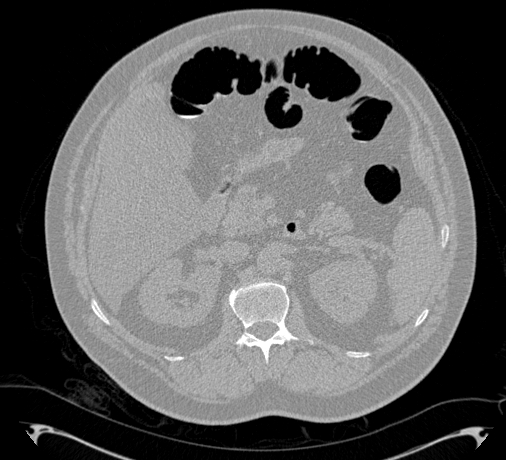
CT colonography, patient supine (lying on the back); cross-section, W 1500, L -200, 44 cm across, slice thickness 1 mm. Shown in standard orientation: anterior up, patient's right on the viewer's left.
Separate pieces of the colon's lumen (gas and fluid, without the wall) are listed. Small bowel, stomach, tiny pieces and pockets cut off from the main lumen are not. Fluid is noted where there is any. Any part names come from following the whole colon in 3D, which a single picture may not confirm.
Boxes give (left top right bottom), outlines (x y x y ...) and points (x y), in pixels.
Height: about 10 cm above the iliac crests. Colon lumen: 5 pieces.
Transverse colon, on the patient's right, at outline (215 47 231 50 237 60 241 54 251 63 257 60 261 76 259 87 251 93 241 93 237 89 239 79 233 77 230 82 232 89 228 93 217 90 206 103 183 101 201 110 200 113 176 112 171 103 175 76 181 66 199 51 205 48 213 51): 3.6 cm wide, gas-filled; some tagged residue lies along the wall. Transverse colon, near the midline, at (265 63 275 81): 0.7 cm wide. Transverse colon, on the patient's left, at (284 46 359 100): 3.6 cm wide. Transverse colon, on the patient's left, at outline (373 98 388 102 391 108 386 114 378 132 372 138 355 138 352 134 358 134 361 131 353 127 352 121 347 118 366 100): 2.5 cm wide. Descending colon, on the patient's left, at (365 165 399 203): 2.6 cm wide.